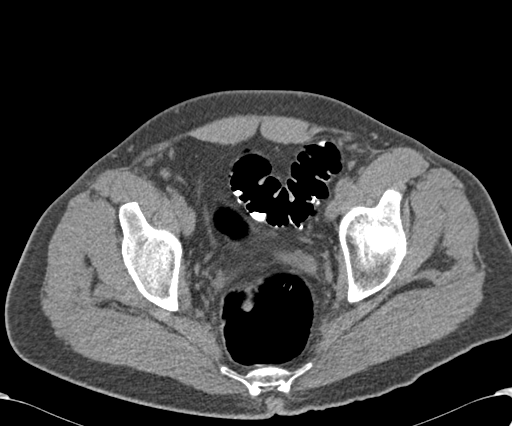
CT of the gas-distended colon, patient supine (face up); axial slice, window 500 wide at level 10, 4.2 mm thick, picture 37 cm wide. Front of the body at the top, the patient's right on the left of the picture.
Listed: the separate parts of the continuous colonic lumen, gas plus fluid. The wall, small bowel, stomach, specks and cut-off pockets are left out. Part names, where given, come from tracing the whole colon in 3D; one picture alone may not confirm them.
Pixels: a box is [left, top, right, bottom], an outline [x, y, x, y, ...], a point [x, y].
Height: about 12 cm below the top of the iliac crests. 3 separate pieces of colon lumen.
1. Sigmoid colon, near the midline: [220, 214, 239, 234]; 1.0 cm wide; gas only.
2. Rectum: [224, 277, 311, 363]; 4.1 cm wide; no fluid.
3. Sigmoid colon, on the patient's left: outline [326, 144, 334, 147, 339, 169, 326, 168, 326, 178, 313, 174, 326, 194, 310, 193, 303, 200, 312, 213, 297, 225, 289, 212, 286, 223, 272, 224, 267, 211, 252, 206, 250, 211, 252, 200, 240, 198, 245, 192, 233, 189, 236, 165, 252, 155, 269, 166, 256, 184, 273, 178, 279, 186, 271, 197, 276, 199, 284, 189, 291, 204, 296, 196, 288, 182, 298, 183, 292, 172, 294, 164, 302, 164, 298, 156, 303, 153, 311, 160, 307, 147, 323, 149]; 1.7 cm wide; gas, with bright residue at its wall.